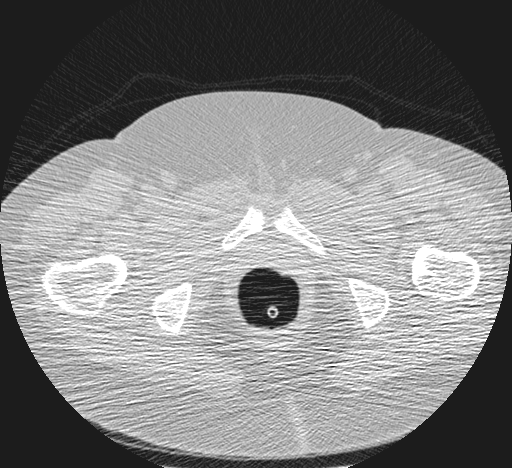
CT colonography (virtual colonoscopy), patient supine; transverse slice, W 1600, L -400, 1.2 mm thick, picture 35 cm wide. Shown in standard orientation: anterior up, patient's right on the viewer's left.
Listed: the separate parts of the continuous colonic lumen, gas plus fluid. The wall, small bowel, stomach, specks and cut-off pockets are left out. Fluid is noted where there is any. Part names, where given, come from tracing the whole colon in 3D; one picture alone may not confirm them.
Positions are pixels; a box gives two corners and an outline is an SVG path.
Level: about 18 cm below the iliac crests. The open lumen of the colon shows in one place.
1. Rectum, near the midline: outline M267 268L268 272H275L281 278L292 279L298 288L295 290L298 292L292 293L298 295V299L295 300L298 304L296 310L283 312H295L291 320L276 322L286 323L257 326L262 324L250 323L245 318L263 316L244 315L247 313L243 311L252 310L241 309V306L247 305L240 304L246 300L239 298L241 290L239 288L242 284L253 282L241 281L245 276L254 275L247 273L254 269Z; 2.9 cm wide; gas-filled; some tagged residue lies along the wall.